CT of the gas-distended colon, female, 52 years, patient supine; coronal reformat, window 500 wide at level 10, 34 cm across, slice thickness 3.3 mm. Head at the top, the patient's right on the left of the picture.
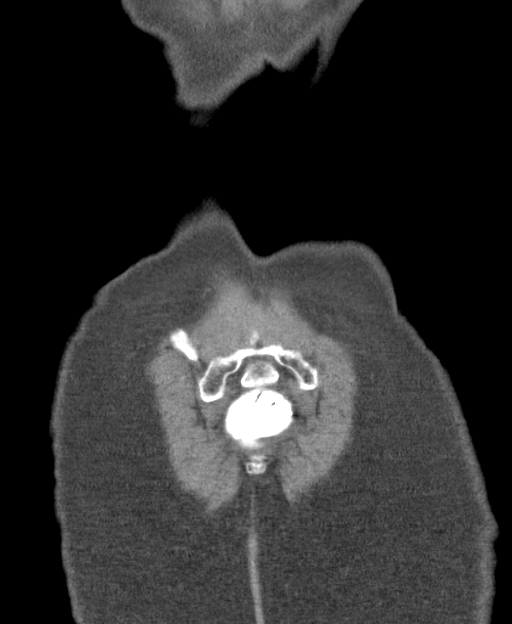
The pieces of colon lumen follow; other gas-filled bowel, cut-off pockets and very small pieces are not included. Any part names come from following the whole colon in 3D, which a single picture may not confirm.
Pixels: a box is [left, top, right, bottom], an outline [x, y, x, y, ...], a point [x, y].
One piece of colon lumen.
1. Upper rectum or lowest sigmoid colon, near the midline: [223, 392, 291, 442]; 2.9 cm wide; filled with fluid, contrast-tagged, about 680 HU.